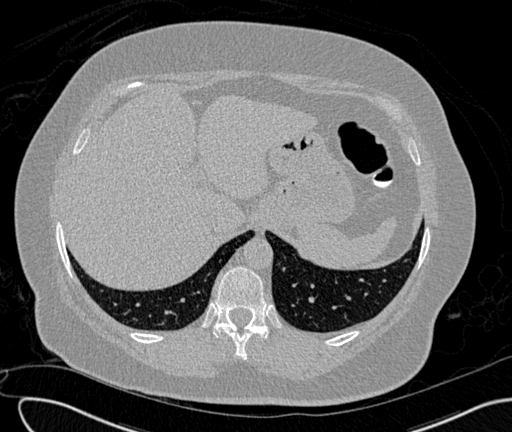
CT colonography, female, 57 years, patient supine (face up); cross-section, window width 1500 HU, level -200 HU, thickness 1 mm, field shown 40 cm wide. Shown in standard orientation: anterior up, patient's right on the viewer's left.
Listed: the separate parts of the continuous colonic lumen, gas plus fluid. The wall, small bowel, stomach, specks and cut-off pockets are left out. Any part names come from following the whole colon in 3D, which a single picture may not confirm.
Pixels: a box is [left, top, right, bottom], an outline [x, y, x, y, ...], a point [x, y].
Level: about 19 cm above the iliac crests. Colon lumen: 2 pieces.
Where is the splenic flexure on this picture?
On the patient's left, outline [349, 122, 355, 123, 358, 129, 363, 129, 372, 135, 374, 142, 382, 146, 386, 156, 384, 164, 370, 172, 362, 172, 346, 156, 338, 131, 342, 125], 2.5 cm wide, gas only; on the patient's left, [374, 168, 391, 186], 1.1 cm wide, 40% of it is fluid, contrast-tagged, about 740 HU, up to 6 mm deep, fluid at [374, 179, 390, 186].
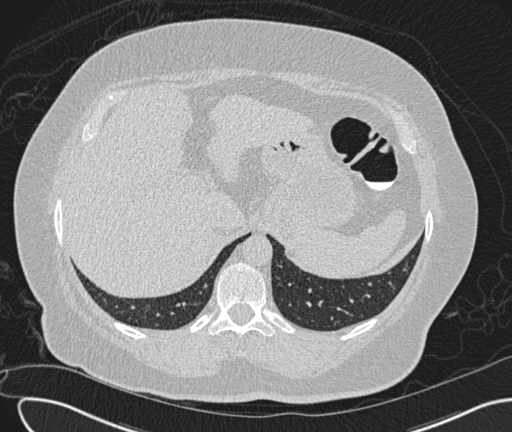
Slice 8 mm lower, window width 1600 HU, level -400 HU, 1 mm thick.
Colon lumen: 2 pieces.
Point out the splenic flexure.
On the patient's left, outline [345, 118, 356, 119, 366, 124, 370, 129, 367, 133, 368, 141, 366, 144, 347, 162, 345, 162, 344, 159, 348, 155, 336, 149, 331, 135, 333, 127, 340, 120], 2.7 cm wide, gas only; on the patient's left, outline [382, 138, 385, 142, 377, 150, 380, 153, 386, 154, 391, 149, 396, 165, 396, 174, 389, 186, 377, 189, 367, 183, 360, 170, 352, 169, 351, 166, 373, 149], 2.5 cm wide, 15% of it is fluid, tagged (840 HU), up to 8 mm deep, fluid at [367, 180, 391, 189].
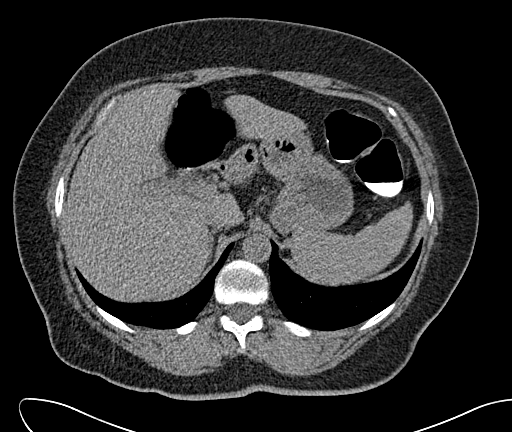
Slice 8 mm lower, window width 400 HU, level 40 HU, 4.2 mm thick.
The open lumen of the colon shows in 3 places.
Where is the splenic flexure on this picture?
Splenic flexure running into the transverse colon, on the patient's left, [328, 112, 379, 158], 2.9 cm wide, gas, with bright residue at its wall; on the patient's left, [356, 140, 400, 194], 3.0 cm wide, fluid fills about 25%, tagged bright, near 1320 HU, up to 12 mm deep, fluid at [366, 179, 400, 194].
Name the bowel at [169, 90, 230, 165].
Hepatic flexure, 3.8 cm wide, filled with gas.